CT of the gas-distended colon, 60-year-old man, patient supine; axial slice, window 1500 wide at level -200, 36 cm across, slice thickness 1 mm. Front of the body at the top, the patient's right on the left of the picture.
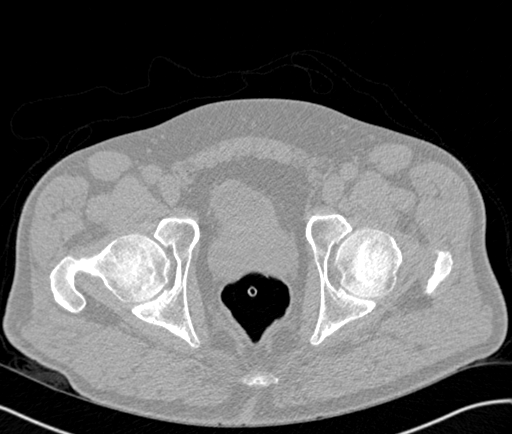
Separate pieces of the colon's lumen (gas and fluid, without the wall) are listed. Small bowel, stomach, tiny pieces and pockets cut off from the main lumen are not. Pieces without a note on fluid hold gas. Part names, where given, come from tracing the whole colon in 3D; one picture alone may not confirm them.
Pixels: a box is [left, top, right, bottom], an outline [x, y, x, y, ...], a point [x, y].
Level: about 16 cm below the top of the iliac crests. The open lumen of the colon shows in one place.
1. Rectum, near the midline: outline [249, 274, 278, 280, 286, 286, 288, 293, 288, 304, 283, 314, 274, 318, 254, 341, 221, 296, 226, 286]; 3.6 cm wide.